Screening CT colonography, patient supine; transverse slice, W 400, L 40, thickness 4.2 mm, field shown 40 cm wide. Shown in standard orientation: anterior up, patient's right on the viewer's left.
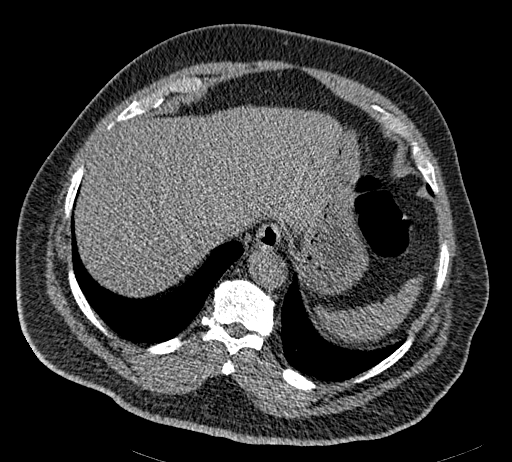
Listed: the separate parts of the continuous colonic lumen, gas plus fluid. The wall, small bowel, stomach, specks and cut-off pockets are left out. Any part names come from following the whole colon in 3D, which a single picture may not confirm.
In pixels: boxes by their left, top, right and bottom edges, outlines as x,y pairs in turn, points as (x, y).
Height: about 19 cm above the iliac crests. Colon lumen: one piece.
1. Splenic flexure, on the patient's left: (l=357, t=193, r=405, b=253); 3.0 cm wide; filled with gas.
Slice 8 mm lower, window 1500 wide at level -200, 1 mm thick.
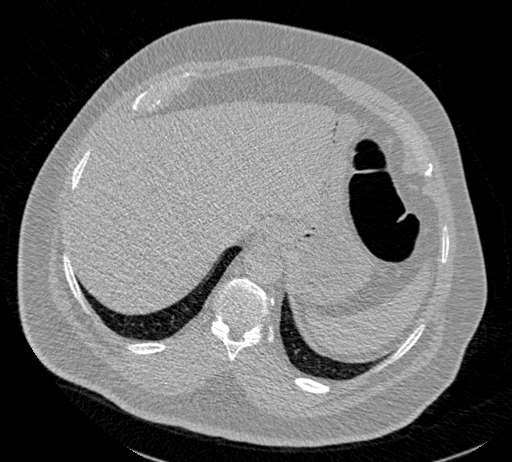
2 separate pieces of colon lumen.
1. Splenic flexure running into the transverse colon, on the patient's left: (l=349, t=172, r=418, b=261); 3.8 cm wide; filled with gas.
2. Transverse colon near the splenic flexure, on the patient's left: (l=354, t=140, r=384, b=169); 1.7 cm wide; gas-filled, no fluid.
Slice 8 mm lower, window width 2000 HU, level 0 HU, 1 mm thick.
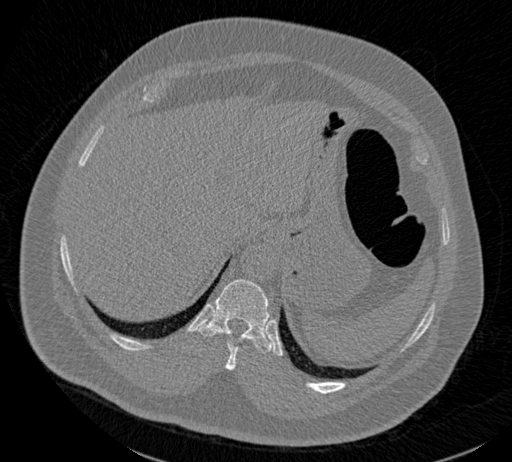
Colon lumen: one piece.
1. Splenic flexure running into the transverse colon, on the patient's left: outline (365,129,377,132,395,158,395,195,402,198,406,211,395,217,390,226,412,216,424,227,419,248,405,265,391,266,380,260,372,252,374,247,368,248,361,241,350,218,346,202,347,146,355,132); 3.9 cm wide; no fluid.